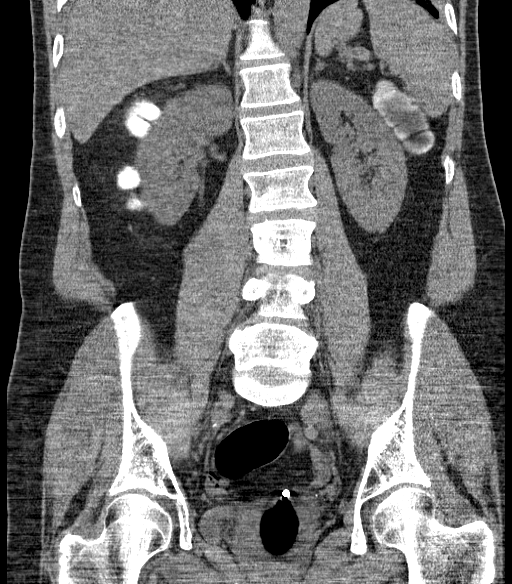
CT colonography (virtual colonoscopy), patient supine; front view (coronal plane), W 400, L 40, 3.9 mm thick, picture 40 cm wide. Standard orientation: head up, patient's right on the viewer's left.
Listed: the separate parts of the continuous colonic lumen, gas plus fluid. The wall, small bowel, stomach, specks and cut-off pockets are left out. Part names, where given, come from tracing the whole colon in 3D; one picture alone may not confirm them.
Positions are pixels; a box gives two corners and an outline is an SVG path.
Colon lumen: 6 pieces.
Loop of colon, on the patient's right, at x1=118 y1=166 x2=139 y2=189: 1.5 cm wide, fluid-filled, almost no gas, tagged (580 HU). Loop of colon, on the patient's right, at x1=126 y1=101 x2=161 y2=137: 1.9 cm wide, fluid-filled, almost no gas, tagged bright, near 500 HU. Loop of colon, on the patient's right, at x1=129 y1=195 x2=143 y2=209: 0.9 cm wide, filled with fluid. Loop of colon, near the midline, at x1=217 y1=421 x2=287 y2=474: 3.2 cm wide, filled with gas. Rectum, near the midline, at outline M284 498L288 501L289 510L295 518V530L290 541H287L289 543L283 544L282 548H277L279 547L277 544H268L270 542L266 540L268 539L267 537H264L262 527L264 517L267 513L276 510L278 505L283 504L285 502Z: 2.5 cm wide, filled with gas. Loop of colon, on the patient's left, at outline M381 80L391 83L397 91L411 94L413 104L425 114L431 115L425 121L432 134V142L425 151L407 150L403 141L412 136L393 132V128L385 122L384 116L374 107L375 97L371 92Z: 2.6 cm wide, filled with fluid, about 180 HU.